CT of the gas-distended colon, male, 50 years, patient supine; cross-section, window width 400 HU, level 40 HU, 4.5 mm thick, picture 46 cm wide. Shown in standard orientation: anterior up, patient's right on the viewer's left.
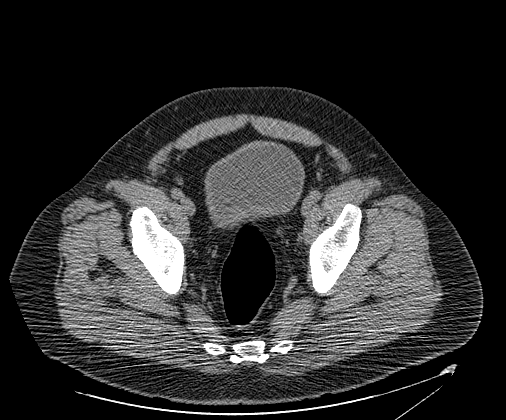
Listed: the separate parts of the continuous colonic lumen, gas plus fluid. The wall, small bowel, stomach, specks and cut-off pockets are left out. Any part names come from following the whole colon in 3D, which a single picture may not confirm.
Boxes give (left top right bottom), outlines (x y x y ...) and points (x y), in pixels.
The slice lies about 11 cm below the iliac crests. One piece of colon lumen.
Rectum, near the midline, at (222 231 274 323): 4.7 cm wide, filled with gas.